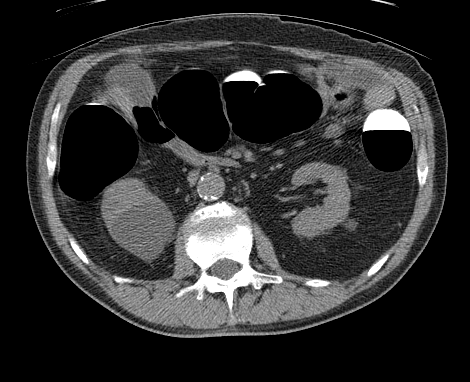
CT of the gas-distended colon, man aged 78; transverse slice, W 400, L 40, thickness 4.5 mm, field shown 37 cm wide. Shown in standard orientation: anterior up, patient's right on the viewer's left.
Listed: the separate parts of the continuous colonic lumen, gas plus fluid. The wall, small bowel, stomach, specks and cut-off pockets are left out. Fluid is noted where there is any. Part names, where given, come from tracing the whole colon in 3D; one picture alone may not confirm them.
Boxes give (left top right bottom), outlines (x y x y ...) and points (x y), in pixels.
The fluid lies against the front wall of the bowel, so the patient is prone (face down).
Height: about 9 cm above the top of the iliac crests. 4 separate pieces of colon lumen.
1. Loop of colon, on the patient's right: (62 106 136 197); 5.5 cm wide.
2. Loop of colon, near the midline: (159 71 227 150); 4.6 cm wide.
3. Loop of colon, on the patient's left: (225 71 319 142); 3.9 cm wide; 5% of it is fluid, tagged bright, near 700 HU, up to 9 mm deep, fluid at (226 72 260 83).
4. Loop of colon, on the patient's left: (363 110 411 170); 3.6 cm wide; about 35% fluid, contrast-tagged, about 740 HU, up to 18 mm deep, fluid at (364 110 409 132).